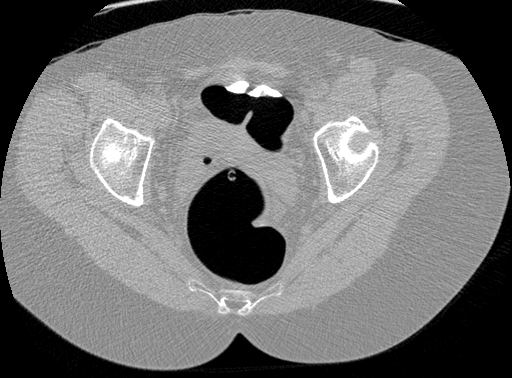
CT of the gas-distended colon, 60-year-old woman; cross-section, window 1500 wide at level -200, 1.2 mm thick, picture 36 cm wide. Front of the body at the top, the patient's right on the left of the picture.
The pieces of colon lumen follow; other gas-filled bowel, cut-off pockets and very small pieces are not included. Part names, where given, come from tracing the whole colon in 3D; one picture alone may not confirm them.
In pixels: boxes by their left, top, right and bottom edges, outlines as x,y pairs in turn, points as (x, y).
Position: prone (face down), as the fluid layers on the anterior side.
Level: about 11 cm below the iliac crests. 2 separate pieces of colon lumen.
Rectum near the sigmoid colon, near the midline, at (l=188, t=170, r=284, b=283): 4.5 cm wide, filled with gas. Sigmoid colon, near the midline, at outline (236,81,245,81,249,91,260,85,268,86,278,91,290,104,292,118,279,136,279,148,271,150,262,146,248,132,246,127,254,113,252,109,241,121,234,123,214,115,203,103,201,94,204,89,211,86,225,89): 2.6 cm wide, fluid fills about 15%, contrast-tagged, about 1840 HU, up to 13 mm deep, fluid at (l=226, t=81, r=282, b=99).